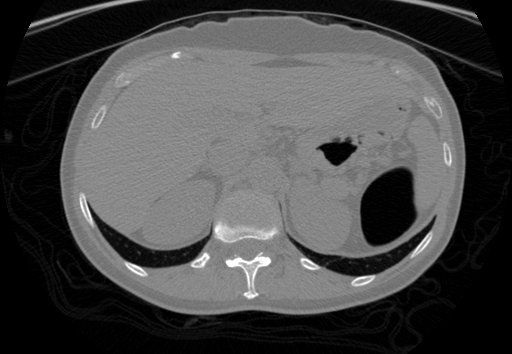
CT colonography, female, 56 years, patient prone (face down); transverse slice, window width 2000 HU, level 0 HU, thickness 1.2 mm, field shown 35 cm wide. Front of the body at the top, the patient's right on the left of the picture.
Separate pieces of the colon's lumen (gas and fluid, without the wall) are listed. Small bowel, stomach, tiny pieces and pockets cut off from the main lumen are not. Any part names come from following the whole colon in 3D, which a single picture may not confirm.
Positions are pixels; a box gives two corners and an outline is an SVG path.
Level: about 13 cm above the top of the iliac crests. One piece of colon lumen.
Left colic (splenic) flexure, on the patient's left, at x1=361 y1=169 x2=415 y2=244: 3.6 cm wide, gas-filled, no fluid.